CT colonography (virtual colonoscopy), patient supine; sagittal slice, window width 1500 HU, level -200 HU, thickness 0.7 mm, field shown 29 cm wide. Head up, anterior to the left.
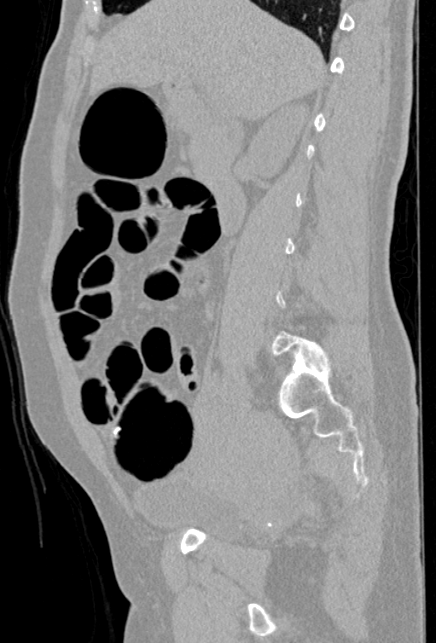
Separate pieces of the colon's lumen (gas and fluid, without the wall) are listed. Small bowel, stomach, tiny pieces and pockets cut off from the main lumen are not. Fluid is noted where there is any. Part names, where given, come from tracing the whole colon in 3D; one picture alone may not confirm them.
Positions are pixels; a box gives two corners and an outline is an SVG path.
The plane lies 3 cm right of the midline. 2 separate pieces of colon lumen.
1. Transverse colon running into the right colic (hepatic) flexure: x1=80 y1=88 x2=165 y2=178; 5.4 cm wide.
2. Cecum: x1=115 y1=387 x2=192 y2=480; 4.6 cm wide.